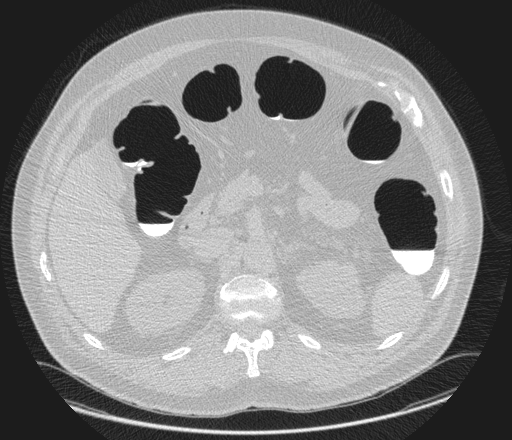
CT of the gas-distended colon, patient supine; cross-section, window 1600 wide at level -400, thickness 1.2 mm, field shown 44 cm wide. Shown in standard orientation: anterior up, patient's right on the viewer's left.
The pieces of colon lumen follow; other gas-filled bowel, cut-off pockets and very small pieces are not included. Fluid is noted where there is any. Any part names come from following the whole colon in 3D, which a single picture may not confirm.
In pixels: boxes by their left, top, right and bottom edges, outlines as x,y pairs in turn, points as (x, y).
Height: about 12 cm above the iliac crests. The open lumen of the colon shows in 5 places.
Loop of colon, on the patient's right, at outline (140,106,168,108,179,127,173,138,185,137,187,144,194,147,200,166,191,191,181,196,186,201,179,213,155,210,171,219,172,224,158,237,147,235,140,225,134,183,135,176,144,173,142,168,155,162,126,165,119,154,125,146,114,144,115,129,133,108): 4.5 cm wide, about 5% fluid, tagged (900 HU), up to 14 mm deep, fluid at (l=125, t=158, r=145, b=166) and (l=140, t=222, r=172, b=237). Loop of colon, on the patient's right, at (l=183, t=64, r=241, b=121): 3.9 cm wide. Loop of colon, on the patient's left, at (l=255, t=56, r=324, b=118): 4.6 cm wide, gas, with bright residue at its wall. Loop of colon, on the patient's left, at (l=348, t=101, r=400, b=159): 4.0 cm wide, gas-filled; some tagged residue lies along the wall. Loop of colon, on the patient's left, at (l=374, t=179, r=436, b=274): 4.6 cm wide, 20% of it is fluid, contrast-tagged, about 990 HU, up to 23 mm deep, fluid at (l=392, t=248, r=433, b=274).